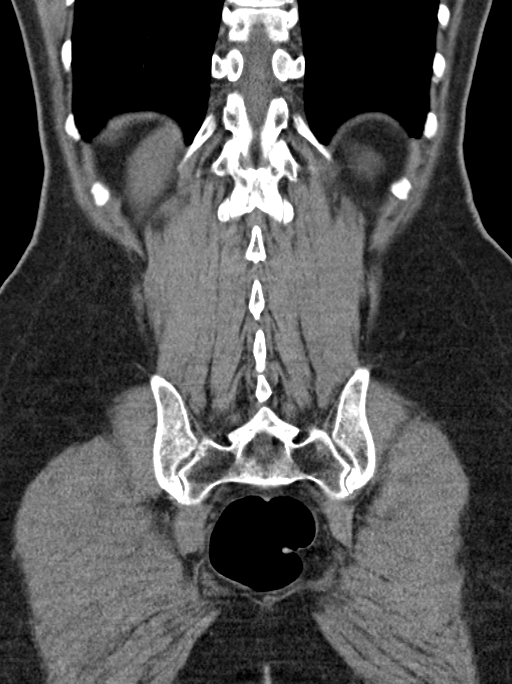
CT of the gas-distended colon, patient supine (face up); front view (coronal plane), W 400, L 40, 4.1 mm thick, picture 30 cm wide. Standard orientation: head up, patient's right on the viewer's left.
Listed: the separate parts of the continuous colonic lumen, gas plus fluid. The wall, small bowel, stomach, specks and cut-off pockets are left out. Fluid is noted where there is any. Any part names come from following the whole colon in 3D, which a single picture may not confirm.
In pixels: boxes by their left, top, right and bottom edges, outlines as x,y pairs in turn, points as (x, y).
One piece of colon lumen.
1. Rectum near the sigmoid colon, near the midline: (l=211, t=498, r=313, b=589); 4.0 cm wide.